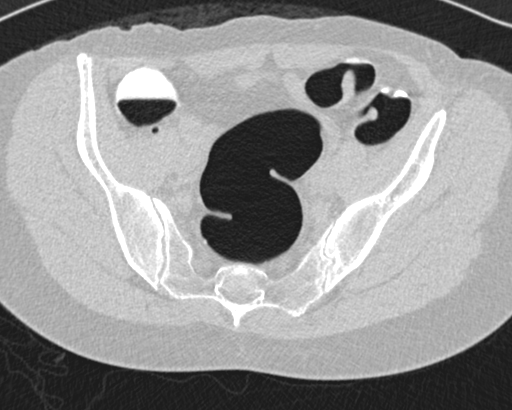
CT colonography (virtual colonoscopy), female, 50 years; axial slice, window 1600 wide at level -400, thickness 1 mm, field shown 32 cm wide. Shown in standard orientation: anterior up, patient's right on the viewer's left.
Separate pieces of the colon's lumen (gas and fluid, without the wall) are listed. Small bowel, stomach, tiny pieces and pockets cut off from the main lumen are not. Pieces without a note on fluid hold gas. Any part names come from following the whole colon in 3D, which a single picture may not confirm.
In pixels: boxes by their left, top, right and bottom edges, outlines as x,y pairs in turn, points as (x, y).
Patient prone: fluid settles along the anterior wall.
Level: about 9 cm below the iliac crests. 4 separate pieces of colon lumen.
1. Cecum, on the patient's right: (l=117, t=70, r=177, b=125); 3.4 cm wide; 60% of it is fluid, contrast-tagged, about 630 HU, up to 21 mm deep, fluid at (l=117, t=70, r=177, b=102).
2. Sigmoid colon near the rectum, across the midline: (l=200, t=110, r=321, b=262); 4.3 cm wide.
3. Sigmoid colon, on the patient's left: outline (349,59,360,59,368,62,374,74,371,84,357,90,355,71,352,68,347,68,341,76,339,84,341,97,336,102,321,106,313,101,306,91,306,83,309,78,318,72,346,64); 2.0 cm wide; fluid fills about 5%, contrast-tagged, about 270 HU, up to 4 mm deep, fluid at (l=347, t=59, r=368, b=65).
4. Sigmoid colon, on the patient's left: outline (384,88,388,89,389,92,386,96,390,99,396,91,407,94,409,101,408,116,402,126,388,138,379,142,365,143,356,136,356,130,359,126,378,118,378,110,370,104); 1.9 cm wide; about 5% fluid, tagged (780 HU), up to 5 mm deep, fluid at (l=391, t=91, r=407, b=98).
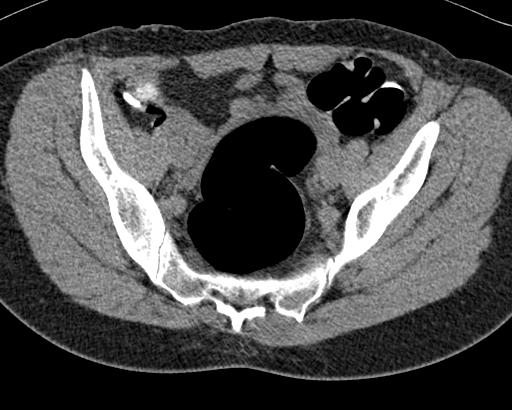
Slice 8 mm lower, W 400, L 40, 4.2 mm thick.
Colon lumen: 2 pieces.
1. Sigmoid colon near the rectum, across the midline: (l=190, t=120, r=311, b=271); 4.5 cm wide.
2. Sigmoid colon, on the patient's left: outline (359,59,369,62,360,77,361,84,374,71,378,71,381,77,373,88,357,99,359,104,368,104,384,89,385,83,399,86,401,96,394,104,402,111,388,129,383,129,383,123,376,114,371,117,371,124,366,130,341,128,335,115,354,98,351,93,346,93,331,107,319,106,309,95,310,84,337,65,351,77,356,72,356,61); 2.0 cm wide; under 5% fluid, tagged bright, near 380 HU, up to 5 mm deep, fluid at (l=383, t=83, r=399, b=90).
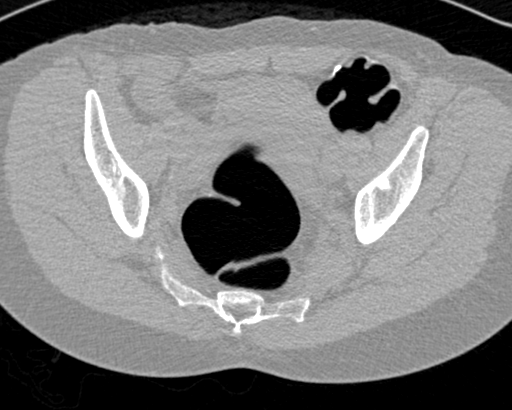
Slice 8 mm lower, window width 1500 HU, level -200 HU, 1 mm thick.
Colon lumen: 3 pieces.
1. Sigmoid colon near the rectum, across the midline: outline (244,150,272,171,288,190,298,211,298,229,280,250,231,259,209,273,185,240,183,216,199,199,241,205,236,197,215,189,213,181,220,165); 3.9 cm wide.
2. Rectum, near the midline: outline (278,259,285,261,288,266,288,273,284,281,273,288,256,288,255,286,244,286,237,283,232,284,219,278,222,274,230,271,236,273,240,270,257,266,259,263); 1.7 cm wide.
3. Sigmoid colon, on the patient's left: outline (357,59,365,60,362,67,365,70,378,65,388,73,386,84,367,97,369,104,376,105,390,90,397,91,399,98,386,119,376,120,361,131,354,127,340,130,333,123,330,110,346,98,346,90,341,88,328,104,319,101,317,92,323,83,331,81,342,68,350,68); 2.0 cm wide; gas, with bright residue at its wall.